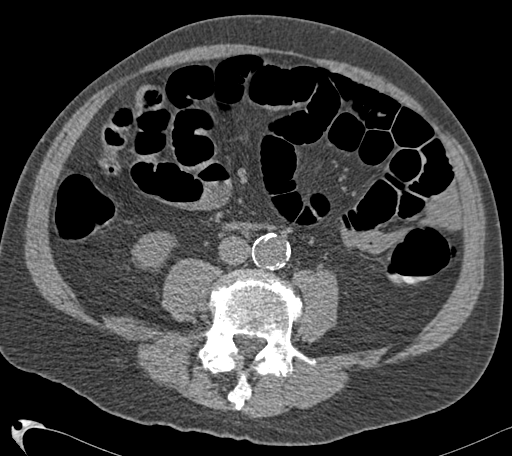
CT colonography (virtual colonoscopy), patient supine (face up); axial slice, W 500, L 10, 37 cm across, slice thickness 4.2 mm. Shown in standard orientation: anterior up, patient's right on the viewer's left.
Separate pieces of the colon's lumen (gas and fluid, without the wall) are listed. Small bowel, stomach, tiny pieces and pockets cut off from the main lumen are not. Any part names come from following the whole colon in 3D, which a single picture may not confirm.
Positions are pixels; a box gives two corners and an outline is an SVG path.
Level: about 2 cm above the iliac crests. 2 separate pieces of colon lumen.
Ascending colon near the right colic (hepatic) flexure, on the patient's right, at outline M72 176L84 178L97 193L109 200L113 207L112 214L103 221L100 220L98 210L95 209L91 229L78 237L71 236L57 221L59 192L62 184Z: 2.8 cm wide, filled with gas. Descending colon, on the patient's left, at x1=393 y1=230 x2=448 y2=281: 3.0 cm wide, fluid fills about 5%, about 170 HU, up to 6 mm deep, fluid at x1=401 y1=274 x2=424 y2=281.